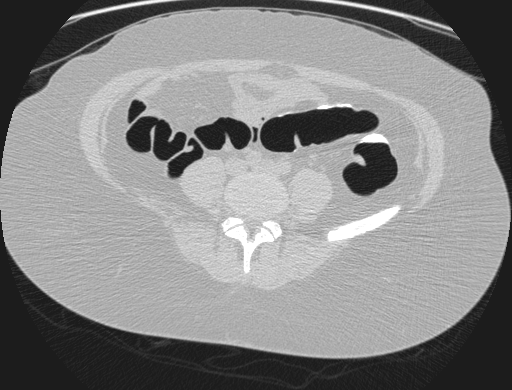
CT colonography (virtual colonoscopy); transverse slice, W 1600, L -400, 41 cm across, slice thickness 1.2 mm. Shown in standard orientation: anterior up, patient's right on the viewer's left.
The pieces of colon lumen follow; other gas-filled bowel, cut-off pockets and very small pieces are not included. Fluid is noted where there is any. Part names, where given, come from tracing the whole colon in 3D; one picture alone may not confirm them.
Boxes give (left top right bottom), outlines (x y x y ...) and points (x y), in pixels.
The fluid lies against the anterior wall of the bowel, so the patient is prone.
Height: about 1 cm below the iliac crests. The open lumen of the colon shows in 2 places.
1. Sigmoid colon near the descending colon, on the patient's left: outline (334 104 350 104 354 112 367 111 376 117 377 123 368 130 306 145 301 143 295 132 291 151 271 150 262 143 261 130 269 120); 2.8 cm wide; a little fluid, contrast-tagged, about 560 HU, up to 4 mm deep, fluid at (316 105 335 109).
2. Descending colon near the sigmoid colon, on the patient's left: outline (372 134 381 135 387 141 389 153 396 164 396 174 387 184 362 194 352 190 343 172 350 164 356 163 363 167 367 164 363 156 354 152 354 149 364 137); 2.4 cm wide; 10% of it is fluid, contrast-tagged, about 1310 HU, up to 9 mm deep, fluid at (361 134 387 144).
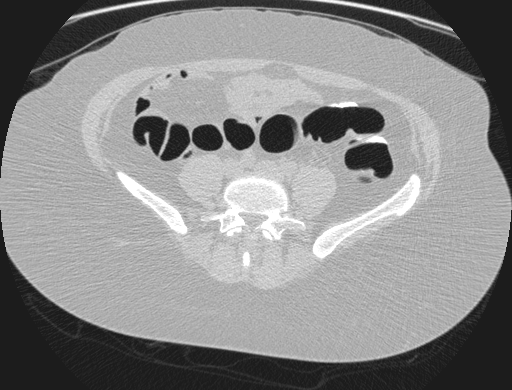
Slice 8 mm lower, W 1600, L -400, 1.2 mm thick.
The open lumen of the colon shows in 3 places.
1. Sigmoid colon, near the midline: (260 115 295 151); 2.5 cm wide.
2. Junction of the sigmoid and descending colon, on the patient's left: (302 103 383 142); 2.7 cm wide; 5% of it is fluid, tagged (1210 HU), up to 5 mm deep, fluid at (333 103 357 108).
3. Junction of the sigmoid and descending colon, on the patient's left: outline (374 137 382 138 385 141 391 161 390 172 382 177 376 175 375 170 370 166 350 168 345 161 348 150 367 144 367 140); 2.1 cm wide; 10% of it is fluid, contrast-tagged, about 700 HU, up to 6 mm deep, fluid at (367 137 385 144).
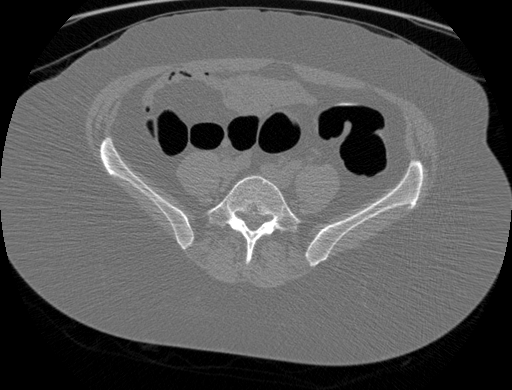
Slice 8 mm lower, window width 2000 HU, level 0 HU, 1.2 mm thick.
Colon lumen: 2 pieces.
1. Sigmoid colon, near the midline: (259 113 299 152); 2.7 cm wide.
2. Junction of the sigmoid and descending colon, on the patient's left: outline (342 102 377 111 383 119 382 127 371 133 383 144 385 163 382 169 372 175 351 171 341 156 341 145 352 128 348 119 343 122 336 136 326 139 319 133 321 114); 3.3 cm wide; a little fluid, tagged bright, near 290 HU, up to 4 mm deep, fluid at (337 102 355 106).